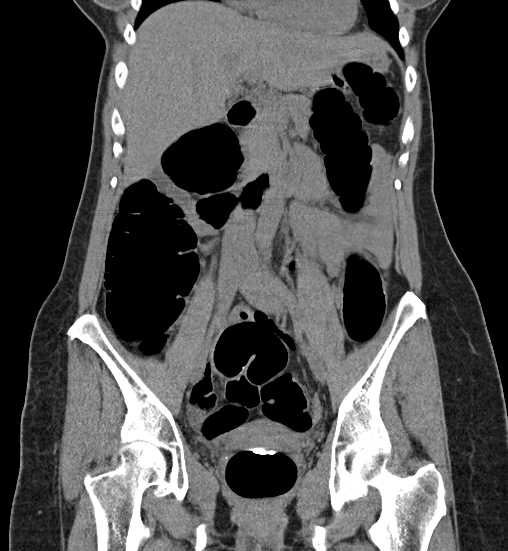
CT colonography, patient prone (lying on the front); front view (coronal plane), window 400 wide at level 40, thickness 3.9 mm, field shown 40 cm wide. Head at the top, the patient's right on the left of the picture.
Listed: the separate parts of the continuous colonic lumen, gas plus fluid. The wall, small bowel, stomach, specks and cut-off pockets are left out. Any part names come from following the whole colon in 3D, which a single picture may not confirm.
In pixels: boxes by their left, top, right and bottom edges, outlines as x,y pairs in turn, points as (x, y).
9 separate pieces of colon lumen.
Ascending colon near the cecum, on the patient's right, at (l=105, t=182, r=197, b=336): 5.4 cm wide, no fluid. Transverse colon running into the hepatic flexure, on the patient's right, at (l=173, t=125, r=240, b=193): 4.7 cm wide, gas only. Sigmoid colon, near the midline, at (l=215, t=324, r=286, b=382): 2.6 cm wide, filled with gas. Rectum, near the midline, at (l=227, t=453, r=294, b=496): 3.3 cm wide, gas-filled; some tagged residue lies along the wall. Sigmoid colon, near the midline, at outline (283,378,288,378,295,384,304,398,305,405,301,407,300,414,303,417,306,416,309,421,304,428,295,428,264,412,265,406,271,408,275,405,277,396,271,394,265,399,262,394,263,389): 2.1 cm wide, filled with gas. Transverse colon, on the patient's left, at outline (327,92,336,92,341,98,330,103,329,108,346,103,350,108,347,115,354,114,359,119,360,127,350,133,362,132,366,137,363,148,370,152,369,171,360,193,340,195,335,191,326,166,328,154,321,145,328,139,319,140,314,132,317,127,311,123,317,112,319,96): 3.2 cm wide, no fluid. Transverse colon, on the patient's left, at (l=344, t=198, r=360, b=206): 0.7 cm wide, filled with gas. Descending colon near the sigmoid colon, on the patient's left, at (l=344, t=263, r=383, b=338): 3.1 cm wide, gas-filled, no fluid. Descending colon running into the left colic (splenic) flexure, on the patient's left, at outline (356,66,368,69,371,78,374,75,380,76,384,81,383,92,387,89,391,90,397,101,395,114,391,118,380,120,370,116,367,112,361,94,355,89,347,75,348,68): 2.2 cm wide, no fluid.